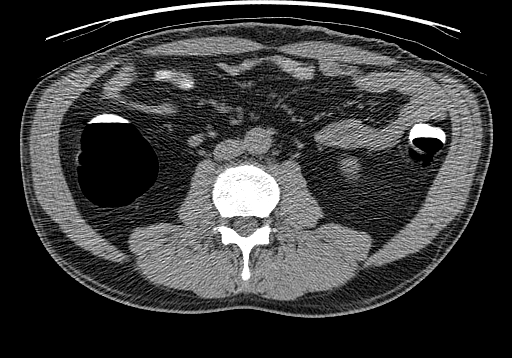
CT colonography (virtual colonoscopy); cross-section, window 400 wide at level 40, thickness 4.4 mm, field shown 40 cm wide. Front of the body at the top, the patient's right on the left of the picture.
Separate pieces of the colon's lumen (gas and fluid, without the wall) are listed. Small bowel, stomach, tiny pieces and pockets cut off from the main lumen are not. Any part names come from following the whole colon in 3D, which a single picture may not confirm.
Boxes give (left top right bottom), outlines (x y x y ...) and points (x y), in pixels.
Position: prone, as the fluid layers on the front side.
Level: about 4 cm above the top of the iliac crests. 2 separate pieces of colon lumen.
Ascending colon, on the patient's right, at (79 115 157 205): 4.8 cm wide, about 5% fluid, contrast-tagged, about 700 HU, up to 9 mm deep, fluid at (90 115 127 125). Descending colon, on the patient's left, at (412 123 442 151): 1.7 cm wide, 65% of it is fluid, tagged (700 HU), up to 15 mm deep, fluid at (412 123 442 141).
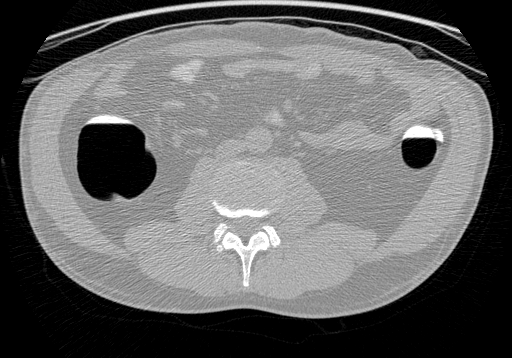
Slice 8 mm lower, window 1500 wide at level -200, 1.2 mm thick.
2 separate pieces of colon lumen.
Ascending colon, on the patient's right, at (77 116 155 199): 5.2 cm wide, 5% of it is fluid, tagged (650 HU), up to 8 mm deep, fluid at (87 116 132 125). Descending colon, on the patient's left, at (402 125 442 167): 2.6 cm wide, fluid fills about 35%, tagged bright, near 700 HU, up to 12 mm deep, fluid at (403 125 442 140).
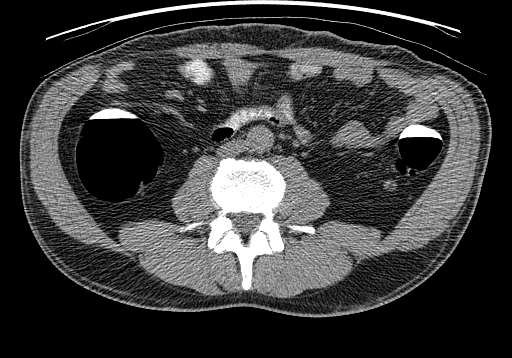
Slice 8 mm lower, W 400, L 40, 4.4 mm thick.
2 separate pieces of colon lumen.
Ascending colon, on the patient's right, at (77 109 158 198): 5.2 cm wide, 5% of it is fluid, contrast-tagged, about 680 HU, up to 10 mm deep, fluid at (90 109 135 121). Descending colon, on the patient's left, at (400 125 440 168): 3.0 cm wide, fluid fills about 30%, contrast-tagged, about 710 HU, up to 12 mm deep, fluid at (400 125 440 140).